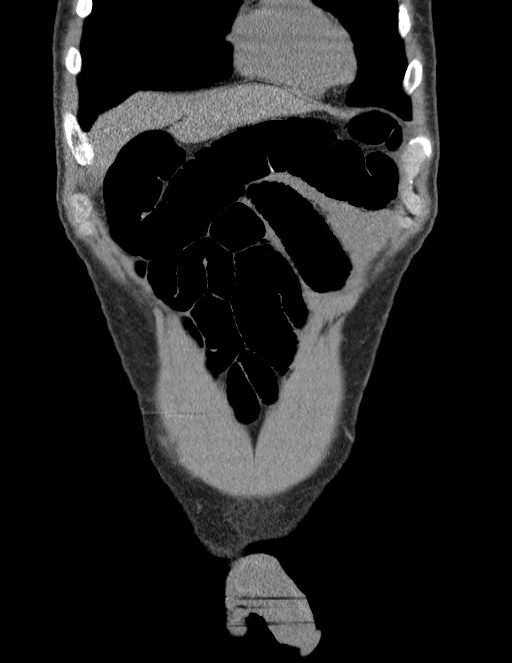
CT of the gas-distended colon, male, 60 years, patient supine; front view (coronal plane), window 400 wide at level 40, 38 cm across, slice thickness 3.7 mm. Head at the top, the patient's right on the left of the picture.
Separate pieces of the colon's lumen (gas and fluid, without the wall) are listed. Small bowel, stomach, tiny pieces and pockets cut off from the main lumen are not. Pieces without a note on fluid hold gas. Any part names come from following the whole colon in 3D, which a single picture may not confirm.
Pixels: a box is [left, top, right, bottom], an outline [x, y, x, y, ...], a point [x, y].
The open lumen of the colon shows in 3 places.
1. Transverse colon running into the hepatic flexure, across the midline: outline [291, 119, 322, 123, 334, 135, 332, 147, 339, 141, 354, 144, 370, 178, 368, 157, 389, 159, 393, 196, 365, 207, 327, 195, 286, 166, 276, 169, 264, 144, 267, 173, 241, 178, 238, 195, 215, 212, 204, 234, 179, 250, 147, 258, 113, 236, 105, 181, 124, 147, 139, 135, 162, 132, 182, 156, 167, 177, 154, 177, 160, 189, 151, 207, 138, 211, 136, 221, 142, 223, 160, 212, 159, 204, 170, 203, 166, 190, 197, 154, 236, 132]; 3.9 cm wide.
2. Transverse colon, on the patient's left: [351, 115, 395, 142]; 1.9 cm wide.
3. Transverse colon, on the patient's left: [388, 127, 399, 145]; 0.6 cm wide.